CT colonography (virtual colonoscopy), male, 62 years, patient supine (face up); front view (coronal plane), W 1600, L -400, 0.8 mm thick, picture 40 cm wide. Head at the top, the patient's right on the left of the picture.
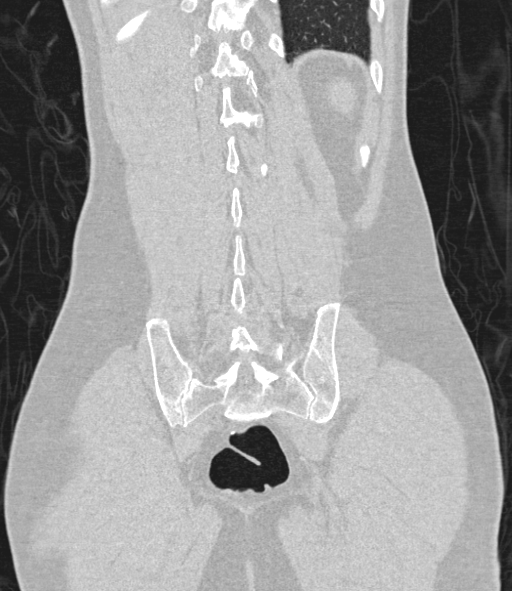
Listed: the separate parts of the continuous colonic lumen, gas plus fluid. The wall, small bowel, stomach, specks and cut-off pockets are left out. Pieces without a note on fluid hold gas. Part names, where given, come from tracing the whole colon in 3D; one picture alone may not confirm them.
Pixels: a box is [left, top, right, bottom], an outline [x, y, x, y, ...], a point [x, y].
One piece of colon lumen.
1. Rectum near the sigmoid colon, near the midline: [210, 426, 288, 491]; 2.9 cm wide.